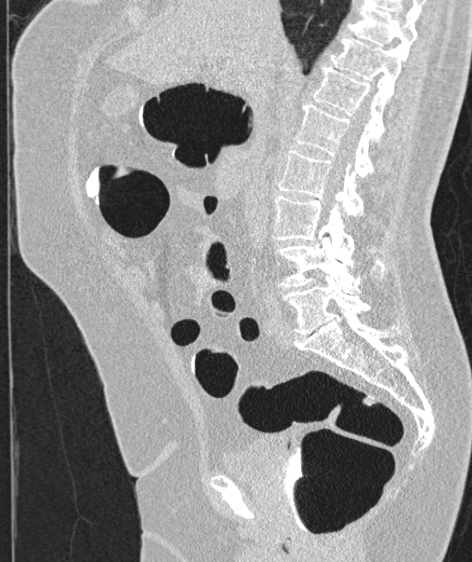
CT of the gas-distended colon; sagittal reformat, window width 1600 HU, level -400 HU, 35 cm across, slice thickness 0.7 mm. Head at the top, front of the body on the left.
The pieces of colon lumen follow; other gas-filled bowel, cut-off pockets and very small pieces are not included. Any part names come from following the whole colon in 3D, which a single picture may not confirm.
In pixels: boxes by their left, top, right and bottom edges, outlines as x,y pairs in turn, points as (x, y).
Patient prone (face down): fluid settles along the anterior wall.
The plane lies 1 cm right of the midline. 5 separate pieces of colon lumen.
Loop of colon at (l=86, t=166, r=169, b=236): 4.5 cm wide, about 10% fluid, tagged bright, near 820 HU, up to 11 mm deep, fluid at (l=86, t=167, r=100, b=203). Loop of colon at outline (195,83,203,84,206,93,211,88,241,98,241,113,249,108,248,136,239,144,223,144,211,162,205,152,202,166,187,165,177,159,177,143,153,136,139,119,141,107,153,97,159,104,161,93): 4.5 cm wide, under 5% fluid, tagged (590 HU), up to 4 mm deep, fluid at (l=139, t=106, r=144, b=124). Loop of colon at (l=191, t=349, r=237, b=397): 2.8 cm wide, 5% of it is fluid, tagged (580 HU), up to 4 mm deep, fluid at (l=191, t=358, r=195, b=372). Loop of colon at outline (309,372,325,373,357,394,364,394,364,407,380,403,395,414,402,427,398,441,391,446,341,428,336,424,343,407,338,402,321,420,293,420,274,432,264,432,243,420,239,403,249,388,271,389): 3.4 cm wide, gas-filled, no fluid. Rectum at (l=285, t=429, r=394, b=533): 6.6 cm wide, 10% of it is fluid, contrast-tagged, about 640 HU, fluid at (l=285, t=447, r=306, b=526).